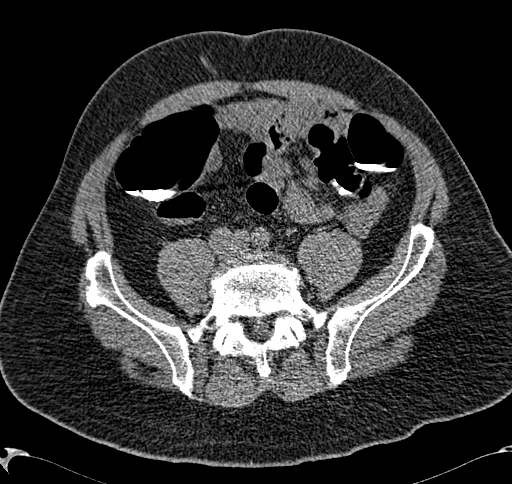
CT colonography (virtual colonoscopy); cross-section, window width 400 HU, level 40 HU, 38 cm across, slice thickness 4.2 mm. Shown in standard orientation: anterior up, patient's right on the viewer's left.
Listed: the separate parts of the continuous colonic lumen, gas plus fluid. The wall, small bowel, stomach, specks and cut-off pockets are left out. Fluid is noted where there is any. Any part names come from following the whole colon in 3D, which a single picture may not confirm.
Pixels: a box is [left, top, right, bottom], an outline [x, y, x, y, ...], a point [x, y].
Patient supine (face up): fluid settles along the posterior wall.
The slice lies about 3 cm below the iliac crests. The open lumen of the colon shows in 4 places.
Colonic loop, on the patient's right, at outline [185, 112, 209, 117, 217, 126, 198, 174, 185, 187, 185, 173, 173, 178, 167, 195, 160, 200, 127, 192, 116, 171, 122, 154, 133, 147, 134, 140, 149, 139, 150, 134, 144, 130, 150, 125]: 4.3 cm wide, 5% of it is fluid, tagged (2110 HU), up to 10 mm deep, fluid at [127, 187, 167, 200]. Colonic loop, on the patient's left, at outline [320, 125, 331, 132, 330, 143, 332, 147, 335, 147, 340, 139, 345, 141, 352, 160, 347, 162, 345, 167, 347, 169, 353, 168, 349, 174, 351, 178, 359, 177, 353, 189, 344, 187, 335, 176, 331, 176, 328, 180, 321, 179, 319, 167, 315, 161, 322, 156, 323, 148, 320, 145, 314, 145, 310, 141, 311, 130]: 1.9 cm wide, gas, with bright residue at its wall. Colonic loop, on the patient's left, at [349, 115, 391, 169]: 2.6 cm wide, 10% of it is fluid, contrast-tagged, about 1000 HU, up to 7 mm deep, fluid at [355, 161, 378, 169]. Colonic loop, on the patient's left, at [387, 143, 402, 170]: 0.7 cm wide.